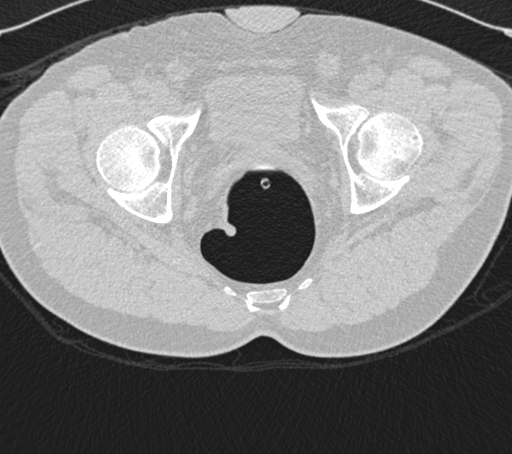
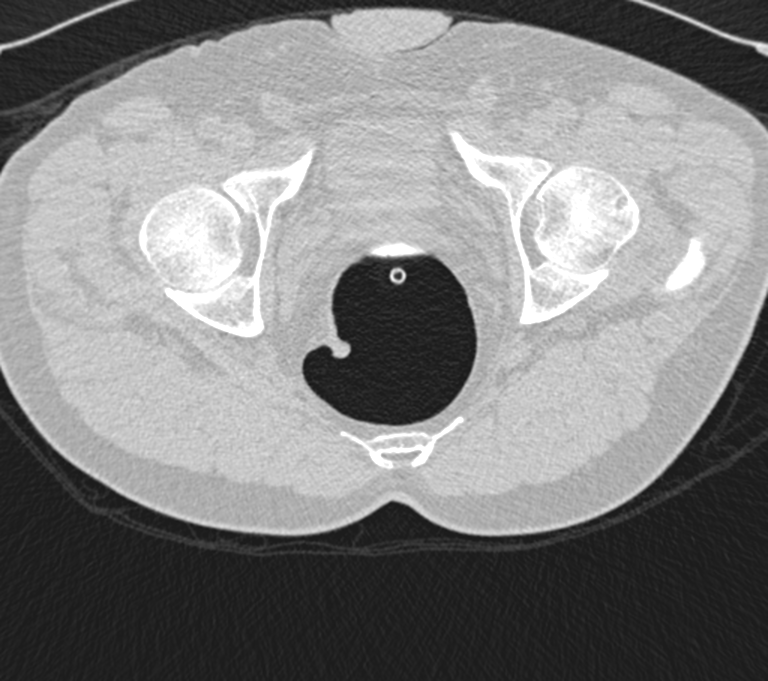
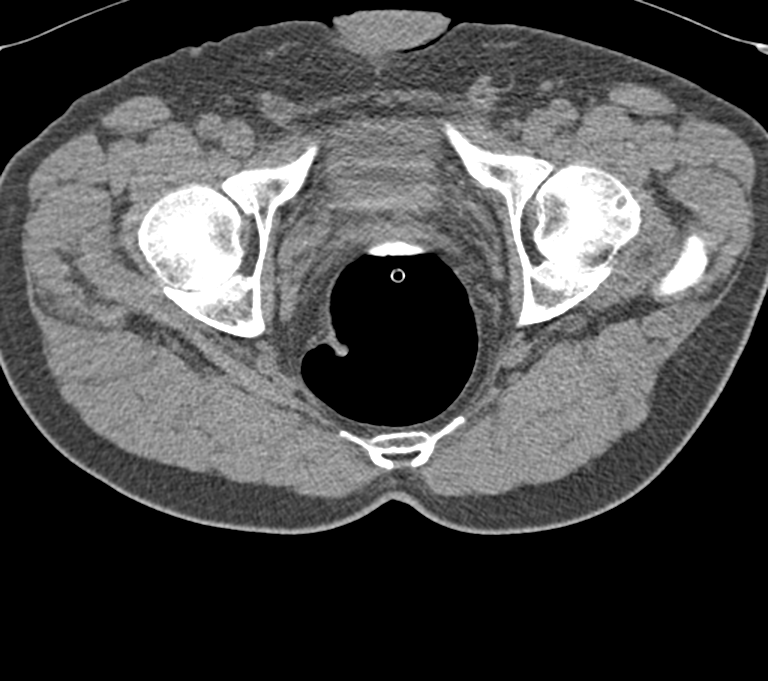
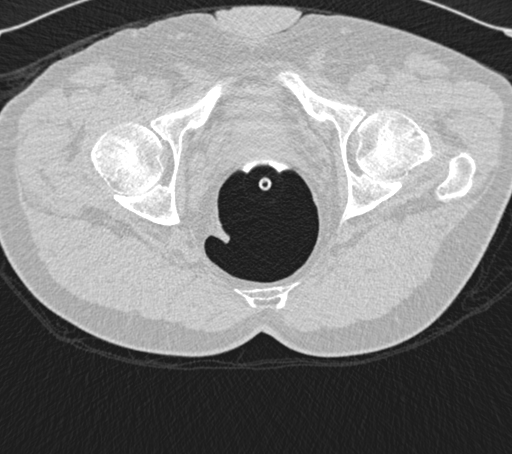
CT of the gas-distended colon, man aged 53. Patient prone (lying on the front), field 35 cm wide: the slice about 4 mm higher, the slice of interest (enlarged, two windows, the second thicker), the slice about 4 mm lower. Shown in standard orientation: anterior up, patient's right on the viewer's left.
Height: about 13 cm below the top of the iliac crests.
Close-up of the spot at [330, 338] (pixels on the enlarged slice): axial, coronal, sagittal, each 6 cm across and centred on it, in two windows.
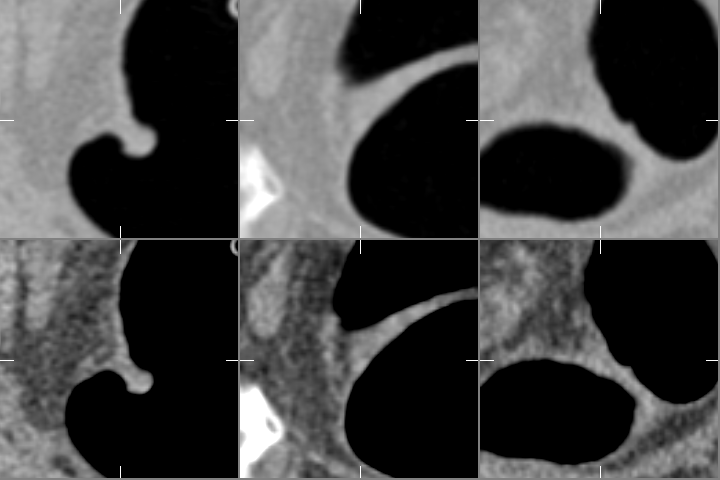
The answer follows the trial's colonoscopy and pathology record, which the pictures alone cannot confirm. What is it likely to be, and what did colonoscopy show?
Likely a fold or residue; no polyp is recorded here or elsewhere in this colon.